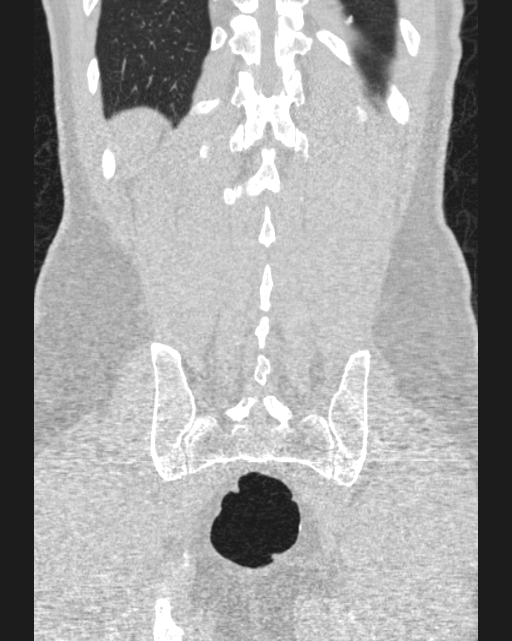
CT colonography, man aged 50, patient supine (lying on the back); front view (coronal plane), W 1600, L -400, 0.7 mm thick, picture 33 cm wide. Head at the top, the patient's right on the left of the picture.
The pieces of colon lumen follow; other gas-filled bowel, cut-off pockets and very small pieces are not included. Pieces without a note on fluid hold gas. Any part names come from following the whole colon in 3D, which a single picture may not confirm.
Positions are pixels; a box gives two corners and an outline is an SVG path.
One piece of colon lumen.
1. Rectum near the sigmoid colon, near the midline: x1=211 y1=473 x2=299 y2=566; 4.5 cm wide.